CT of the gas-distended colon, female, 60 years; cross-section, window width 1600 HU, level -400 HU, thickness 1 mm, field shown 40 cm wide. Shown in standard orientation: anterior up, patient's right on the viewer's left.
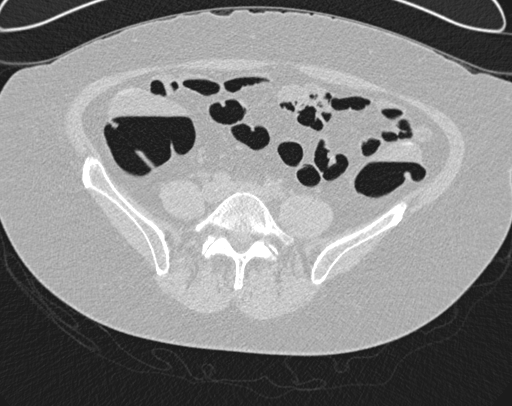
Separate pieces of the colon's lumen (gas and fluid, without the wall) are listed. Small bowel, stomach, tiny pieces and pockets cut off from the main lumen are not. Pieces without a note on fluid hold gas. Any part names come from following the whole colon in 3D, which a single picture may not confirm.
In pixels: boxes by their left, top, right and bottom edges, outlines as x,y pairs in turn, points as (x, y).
The fluid lies against the anterior wall of the bowel, so the patient is prone (lying on the front).
Level: about 2 cm below the top of the iliac crests. Colon lumen: 2 pieces.
1. Ascending colon, on the patient's right: (l=105, t=89, r=194, b=174); 4.4 cm wide; about 30% fluid, untagged (40 HU), up to 23 mm deep, fluid at (l=110, t=89, r=190, b=117).
2. Sigmoid-descending junction, on the patient's left: outline (396,145,401,148,409,146,417,148,419,161,417,164,424,165,424,175,416,180,408,170,405,170,402,173,403,181,388,192,372,196,358,191,355,181,359,173,367,165,374,163,386,147,392,150); 2.6 cm wide; about 30% fluid, not tagged, about 40 HU, up to 15 mm deep, fluid at (l=375, t=145, r=419, b=163).